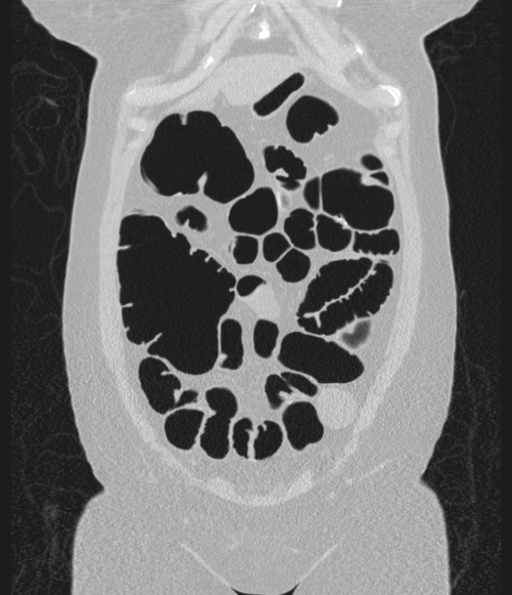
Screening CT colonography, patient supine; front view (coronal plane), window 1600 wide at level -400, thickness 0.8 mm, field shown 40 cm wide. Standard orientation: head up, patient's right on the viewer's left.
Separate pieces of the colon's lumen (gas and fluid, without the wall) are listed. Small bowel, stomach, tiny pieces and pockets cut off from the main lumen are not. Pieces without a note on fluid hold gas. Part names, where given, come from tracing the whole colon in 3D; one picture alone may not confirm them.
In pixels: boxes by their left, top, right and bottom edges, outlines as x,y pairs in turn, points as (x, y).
The open lumen of the colon shows in 10 places.
Cecum, on the patient's right, at (l=117, t=215, r=235, b=374): 6.5 cm wide. Transverse colon running into the right colic (hepatic) flexure, on the patient's right, at (l=141, t=111, r=253, b=202): 4.7 cm wide. Transverse colon, near the midline, at (l=229, t=188, r=276, b=234): 3.0 cm wide. Sigmoid-descending junction, on the patient's left, at (l=279, t=332, r=362, b=382): 3.1 cm wide. Sigmoid colon, on the patient's left, at (l=283, t=402, r=322, b=449): 2.5 cm wide. Transverse colon near the left colic (splenic) flexure, on the patient's left, at (l=287, t=96, r=336, b=141): 2.8 cm wide. Transverse colon, on the patient's left, at (l=305, t=178, r=318, b=207): 1.1 cm wide. Transverse colon, on the patient's left, at (l=322, t=170, r=392, b=229): 3.4 cm wide. Transverse colon, on the patient's left, at (l=363, t=156, r=381, b=169): 0.9 cm wide. Transverse colon, on the patient's left, at (l=371, t=172, r=387, b=182): 0.6 cm wide.